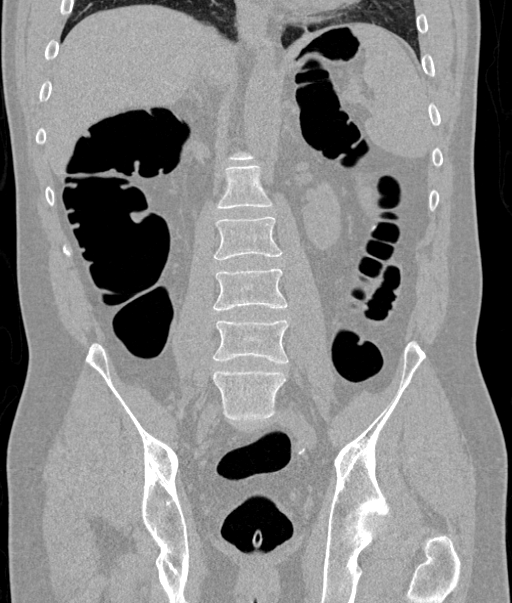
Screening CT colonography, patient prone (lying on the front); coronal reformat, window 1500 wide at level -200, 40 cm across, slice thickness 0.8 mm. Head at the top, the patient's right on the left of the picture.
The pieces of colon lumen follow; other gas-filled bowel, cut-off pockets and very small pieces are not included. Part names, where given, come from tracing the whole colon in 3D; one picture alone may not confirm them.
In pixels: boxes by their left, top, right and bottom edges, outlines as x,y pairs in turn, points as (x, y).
Colon lumen: 11 pieces.
1. Ascending colon near the cecum, on the patient's right: outline (67,177,119,178,127,181,119,185,121,189,135,187,141,191,146,208,130,211,130,219,138,224,151,214,162,218,169,240,165,262,152,285,119,303,104,301,104,295,117,293,94,282,90,270,94,262,83,256,86,249,80,246,74,232,80,223,70,221,68,215,75,210,67,209,63,200,65,187,78,185,66,181); 5.5 cm wide; gas-filled, no fluid.
2. Transverse colon running into the right colic (hepatic) flexure, on the patient's right: (l=67, t=109, r=189, b=176); 3.9 cm wide; gas only.
3. Cecum, on the patient's right: (l=113, t=287, r=172, b=357); 4.0 cm wide; gas only.
4. Upper rectum or lowest sigmoid colon, near the midline: outline (273,433,285,434,289,440,289,460,284,466,277,470,256,472,240,478,228,478,218,472,219,463,230,451,252,444); 2.8 cm wide; gas only.
5. Rectum, near the midline: (l=221, t=498, r=292, b=551); 2.5 cm wide; filled with gas.
6. Descending colon running into the splenic flexure, on the patient's left: outline (311,60,318,63,320,70,327,72,326,79,338,100,338,111,345,113,348,118,345,123,349,125,351,122,359,132,359,137,349,146,353,149,362,140,367,146,352,165,342,164,345,153,328,158,302,133,301,107,296,93,314,82,296,82,296,75,311,70,303,68); 3.4 cm wide; filled with gas.
7. Sigmoid-descending junction, on the patient's left: (l=332, t=332, r=382, b=381); 2.8 cm wide; gas-filled, no fluid.
8. Descending colon, on the patient's left: (l=359, t=257, r=381, b=276); 1.3 cm wide; filled with gas.
9. Descending colon, on the patient's left: (l=367, t=241, r=392, b=259); 1.1 cm wide; filled with gas.
10. Descending colon, on the patient's left: (l=372, t=222, r=398, b=242); 1.4 cm wide; no fluid.
11. Descending colon, on the patient's left: (l=379, t=176, r=399, b=207); 1.4 cm wide; no fluid.